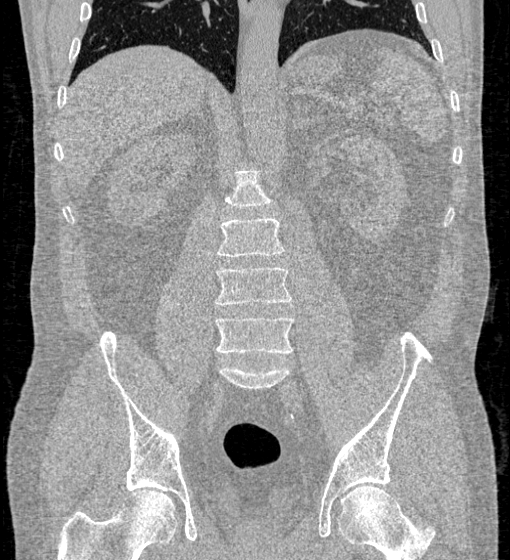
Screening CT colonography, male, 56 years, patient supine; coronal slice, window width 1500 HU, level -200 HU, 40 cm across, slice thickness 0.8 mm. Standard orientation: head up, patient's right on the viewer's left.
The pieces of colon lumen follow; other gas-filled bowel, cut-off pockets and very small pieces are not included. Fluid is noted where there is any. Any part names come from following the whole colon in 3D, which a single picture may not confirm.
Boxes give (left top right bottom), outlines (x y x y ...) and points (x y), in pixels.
One piece of colon lumen.
1. Rectum, near the midline: (224 424 279 467); 3.2 cm wide.